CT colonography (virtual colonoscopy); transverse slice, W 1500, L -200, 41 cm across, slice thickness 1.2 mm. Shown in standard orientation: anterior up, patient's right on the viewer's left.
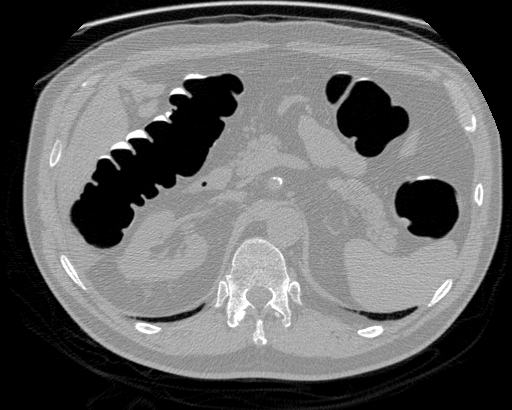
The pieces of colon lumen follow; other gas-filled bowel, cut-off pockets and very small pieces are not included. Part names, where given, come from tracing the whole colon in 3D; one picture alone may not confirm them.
Boxes give (left top right bottom), outlines (x y x y ...) and points (x y), in pixels.
The fluid lies against the front wall of the bowel, so the patient is prone.
Level: about 17 cm above the iliac crests. 4 separate pieces of colon lumen.
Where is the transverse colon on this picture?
Transverse colon running into the right colic (hepatic) flexure, on the patient's right, outline (225 74 235 76 242 90 229 91 236 106 218 117 223 127 200 167 191 175 176 173 169 187 155 182 154 196 139 194 141 205 130 202 133 215 117 243 88 242 71 215 85 186 99 184 92 177 99 160 109 160 119 171 111 147 125 141 136 155 127 140 136 130 153 143 145 128 166 113 167 123 173 122 174 89 190 99 187 80), 4.1 cm wide, 5% of it is fluid, tagged (950 HU), up to 9 mm deep, fluid at (171 88 184 95), (152 113 169 122), (127 130 145 140) and (111 141 129 151); on the patient's left, outline (341 71 345 72 345 74 349 76 350 79 342 93 334 102 332 102 328 99 326 92 327 84 331 78 337 76), 1.4 cm wide, filled with gas; on the patient's left, outline (361 81 369 81 379 87 389 97 390 106 402 108 408 120 403 132 391 138 380 152 371 156 357 150 355 143 358 137 345 135 337 119 341 105 356 83), 4.0 cm wide, gas only.
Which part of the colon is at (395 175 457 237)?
Descending colon, 4.0 cm wide, a little fluid, contrast-tagged, about 350 HU, up to 5 mm deep, fluid at (414 175 435 180).